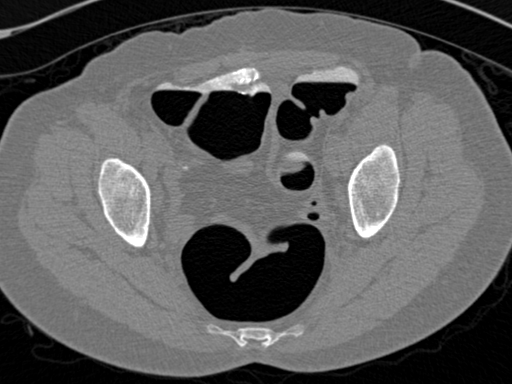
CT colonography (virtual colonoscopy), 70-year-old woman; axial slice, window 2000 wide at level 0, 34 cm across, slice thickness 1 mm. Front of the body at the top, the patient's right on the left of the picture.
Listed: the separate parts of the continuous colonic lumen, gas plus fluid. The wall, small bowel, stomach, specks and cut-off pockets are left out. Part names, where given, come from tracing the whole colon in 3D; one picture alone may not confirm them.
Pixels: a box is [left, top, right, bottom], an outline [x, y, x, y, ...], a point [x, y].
The fluid lies against the anterior wall of the bowel, so the patient is prone (lying on the front).
Level: about 10 cm below the iliac crests. The open lumen of the colon shows in 4 places.
| Part | Side | Place | Width | Content |
| --- | --- | --- | --- | --- |
| cecum near the ascending colon | on the patient's right | outline [251, 68, 255, 70, 256, 83, 267, 84, 271, 91, 259, 144, 252, 151, 220, 158, 191, 139, 189, 128, 208, 101, 209, 92, 200, 93, 177, 125, 165, 122, 153, 107, 152, 96, 164, 83, 194, 87, 232, 72, 233, 86, 246, 91] | 4.3 cm | 20% of it is fluid, tagged bright, near 540 HU, fluid at outline [251, 68, 255, 70, 256, 83, 267, 84, 271, 91, 269, 93, 258, 92, 250, 97, 247, 94, 244, 95, 235, 91, 222, 90, 212, 91, 210, 93, 183, 90, 157, 91, 157, 88, 164, 83, 194, 87, 200, 83, 205, 84, 207, 80, 232, 72, 233, 86, 236, 89, 246, 91, 250, 85] |
| sigmoid colon near the rectum | across the midline | [182, 225, 324, 321] | 4.0 cm | gas-filled, no fluid |
| sigmoid colon | on the patient's left | outline [338, 67, 349, 68, 358, 75, 355, 88, 344, 93, 344, 104, 334, 113, 329, 114, 320, 108, 317, 116, 311, 115, 308, 119, 311, 127, 304, 137, 284, 137, 277, 124, 280, 105, 288, 100, 301, 110, 306, 109, 306, 105, 292, 93, 296, 79] | 2.5 cm | fluid fills about 25%, tagged bright, near 430 HU, up to 13 mm deep, fluid at [295, 67, 358, 85] |
| sigmoid colon | near the midline | outline [307, 165, 311, 166, 313, 171, 313, 177, 311, 183, 306, 188, 288, 188, 283, 184, 281, 181, 282, 176, 298, 173, 303, 170] | 1.2 cm | no fluid |